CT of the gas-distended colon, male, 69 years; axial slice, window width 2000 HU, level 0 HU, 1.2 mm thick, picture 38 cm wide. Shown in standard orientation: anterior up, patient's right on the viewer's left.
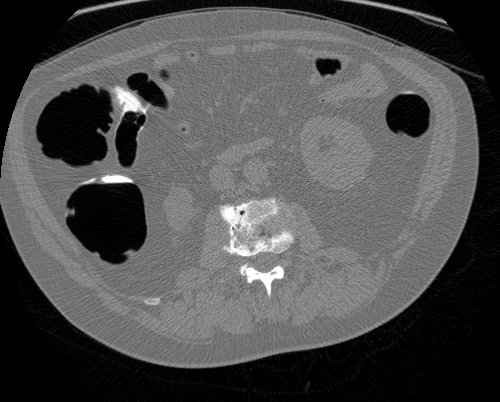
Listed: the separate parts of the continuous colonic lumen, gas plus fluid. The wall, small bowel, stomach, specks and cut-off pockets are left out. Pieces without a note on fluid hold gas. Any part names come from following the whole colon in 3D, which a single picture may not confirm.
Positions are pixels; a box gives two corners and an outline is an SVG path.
The fluid lies against the front wall of the bowel, so the patient is prone (face down).
Height: about 5 cm above the top of the iliac crests. The open lumen of the colon shows in 3 places.
1. Transverse colon, on the patient's right: x1=37 y1=85 x2=111 y2=165; 4.4 cm wide.
2. Ascending colon, on the patient's right: x1=67 y1=175 x2=146 y2=262; 5.3 cm wide; fluid fills about 5%, tagged (1130 HU), up to 9 mm deep, fluid at x1=81 y1=175 x2=132 y2=186.
3. Descending colon, on the patient's left: x1=386 y1=95 x2=428 y2=136; 2.8 cm wide.